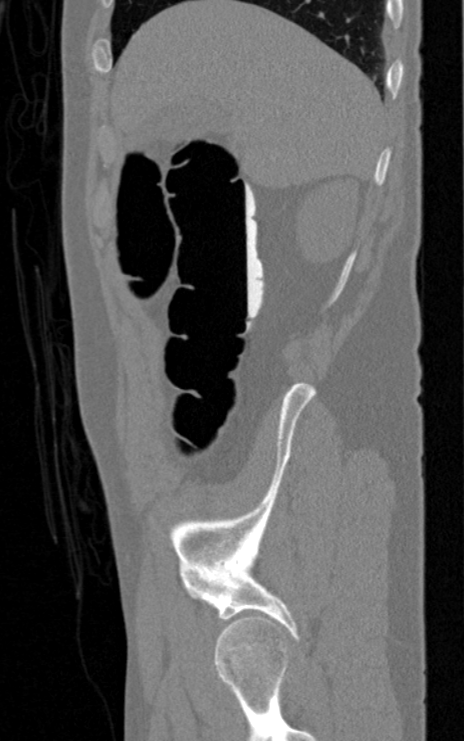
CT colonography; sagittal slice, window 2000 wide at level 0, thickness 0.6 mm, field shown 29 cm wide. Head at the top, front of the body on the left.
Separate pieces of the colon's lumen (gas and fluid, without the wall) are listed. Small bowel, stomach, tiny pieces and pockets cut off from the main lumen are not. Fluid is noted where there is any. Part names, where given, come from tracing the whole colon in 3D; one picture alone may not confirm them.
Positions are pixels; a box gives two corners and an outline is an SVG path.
Patient supine (lying on the back): fluid settles along the posterior wall.
The plane lies 10 cm right of the midline. The open lumen of the colon shows in 2 places.
Loop of colon at x1=117 y1=154 x2=174 y2=297: 3.5 cm wide. Loop of colon at x1=165 y1=141 x2=263 y2=447: 4.8 cm wide, 10% of it is fluid, tagged bright, near 820 HU, up to 13 mm deep, fluid at x1=243 y1=182 x2=263 y2=332.